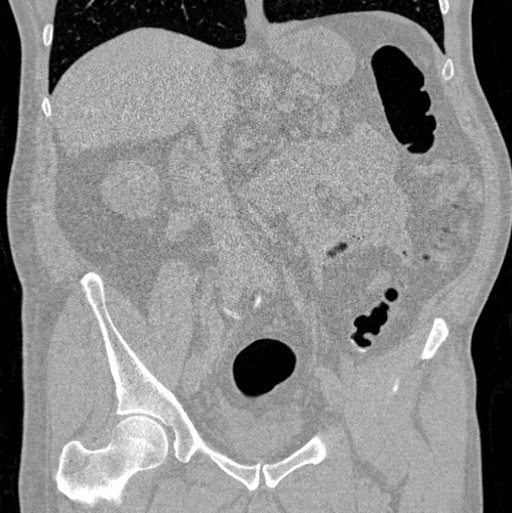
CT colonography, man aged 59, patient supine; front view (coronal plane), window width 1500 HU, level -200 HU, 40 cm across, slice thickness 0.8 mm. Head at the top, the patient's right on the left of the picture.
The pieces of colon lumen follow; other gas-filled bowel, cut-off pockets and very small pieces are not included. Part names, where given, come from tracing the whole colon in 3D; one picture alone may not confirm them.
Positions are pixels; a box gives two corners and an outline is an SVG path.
4 separate pieces of colon lumen.
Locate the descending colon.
On the patient's left, outline M385 46L401 51L423 77L419 90L425 91L429 99L424 115L432 116L435 123L431 131L432 141L424 152L410 151L408 147L413 142H401L387 118L372 66L373 55Z, 3.4 cm wide, filled with gas.
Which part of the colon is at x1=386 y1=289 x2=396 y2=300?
Sigmoid-descending junction, 0.7 cm wide, gas-filled, no fluid.
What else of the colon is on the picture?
Upper rectum or lowest sigmoid colon, near the midline, x1=233 y1=339 x2=295 y2=395, 3.7 cm wide, filled with gas.
Sigmoid colon near the descending colon, on the patient's left, outline M382 303L387 305V308L385 310V321L379 326L377 333L375 334L370 331L364 332L361 335L370 344L363 346L360 345L354 338L357 333L356 332L358 331V328L354 324L356 318L362 315L368 317L372 313L374 308H378Z, 1.2 cm wide, no fluid.